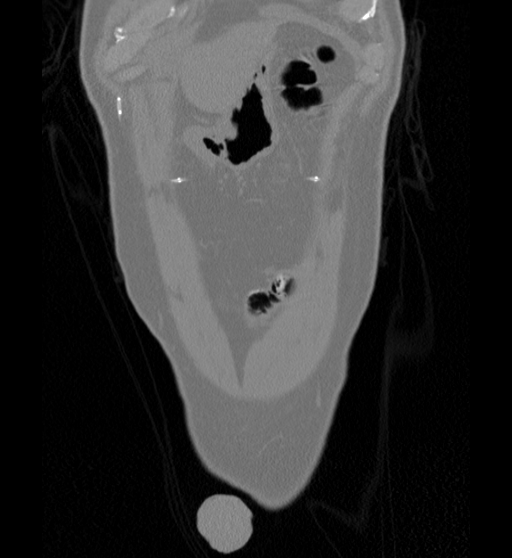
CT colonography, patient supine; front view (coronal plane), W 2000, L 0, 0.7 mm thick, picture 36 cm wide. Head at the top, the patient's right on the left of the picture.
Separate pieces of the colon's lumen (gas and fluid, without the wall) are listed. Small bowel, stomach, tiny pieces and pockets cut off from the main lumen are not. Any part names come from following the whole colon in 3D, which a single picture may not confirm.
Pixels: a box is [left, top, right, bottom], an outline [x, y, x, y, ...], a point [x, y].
The open lumen of the colon shows in 3 places.
1. Sigmoid colon, near the midline: [251, 294, 275, 308]; 0.7 cm wide; gas only.
2. Transverse colon, on the patient's left: [283, 61, 319, 106]; 1.4 cm wide; gas-filled, no fluid.
3. Transverse colon near the splenic flexure, on the patient's left: [318, 48, 333, 60]; 0.9 cm wide; gas-filled, no fluid.